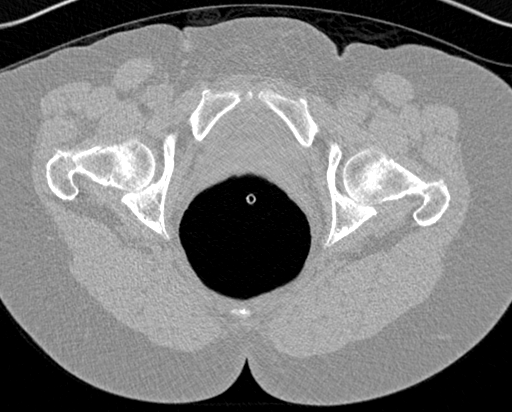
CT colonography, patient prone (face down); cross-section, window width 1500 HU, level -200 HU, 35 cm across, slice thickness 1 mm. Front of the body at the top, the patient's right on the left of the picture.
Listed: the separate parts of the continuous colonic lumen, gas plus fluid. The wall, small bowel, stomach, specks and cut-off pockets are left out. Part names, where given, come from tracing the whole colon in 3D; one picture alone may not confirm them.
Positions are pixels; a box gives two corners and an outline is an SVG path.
Level: about 13 cm below the iliac crests. One piece of colon lumen.
| Part | Side | Place | Width | Content |
| --- | --- | --- | --- | --- |
| colon | across the midline | x1=179 y1=176 x2=310 y2=298 | 8.1 cm | no fluid |
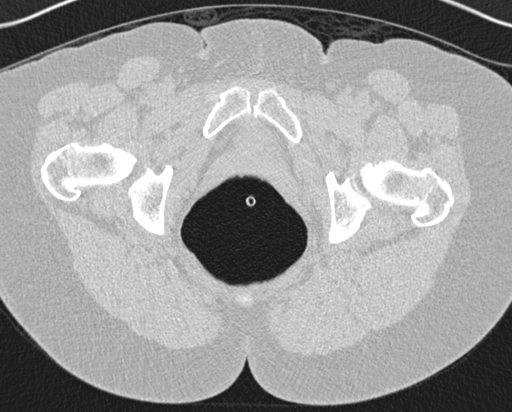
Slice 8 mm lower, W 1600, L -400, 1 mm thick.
The open lumen of the colon shows in one place.
| Part | Side | Place | Width | Content |
| --- | --- | --- | --- | --- |
| rectum | across the midline | x1=181 y1=177 x2=306 y2=284 | 7.0 cm | filled with gas |
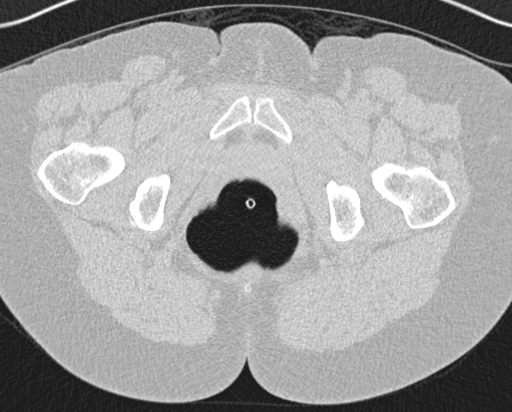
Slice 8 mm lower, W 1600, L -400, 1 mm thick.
Colon lumen: one piece.
| Part | Side | Place | Width | Content |
| --- | --- | --- | --- | --- |
| rectum | near the midline | x1=187 y1=181 x2=297 y2=270 | 4.6 cm | filled with gas |